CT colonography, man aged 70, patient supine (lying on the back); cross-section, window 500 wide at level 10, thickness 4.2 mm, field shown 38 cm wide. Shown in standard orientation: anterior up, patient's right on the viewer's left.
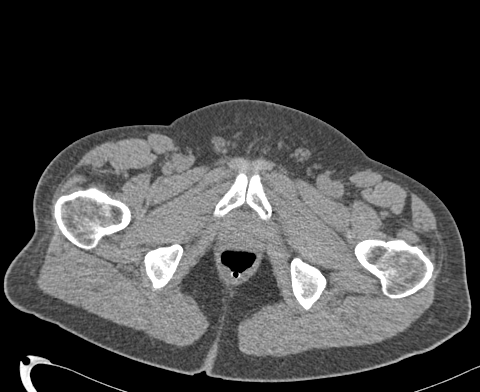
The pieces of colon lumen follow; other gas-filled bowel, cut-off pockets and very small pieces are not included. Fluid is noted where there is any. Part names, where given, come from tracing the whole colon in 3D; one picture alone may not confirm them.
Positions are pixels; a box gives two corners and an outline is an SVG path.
The slice lies about 18 cm below the iliac crests. The open lumen of the colon shows in one place.
1. Rectum, near the midline: x1=223 y1=252 x2=253 y2=271; 1.2 cm wide.